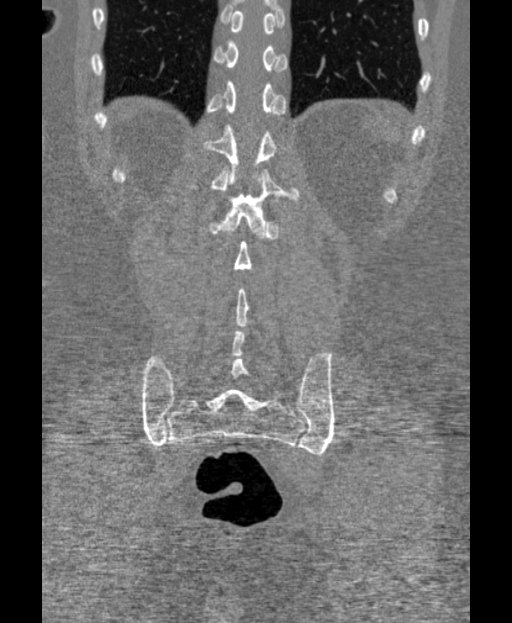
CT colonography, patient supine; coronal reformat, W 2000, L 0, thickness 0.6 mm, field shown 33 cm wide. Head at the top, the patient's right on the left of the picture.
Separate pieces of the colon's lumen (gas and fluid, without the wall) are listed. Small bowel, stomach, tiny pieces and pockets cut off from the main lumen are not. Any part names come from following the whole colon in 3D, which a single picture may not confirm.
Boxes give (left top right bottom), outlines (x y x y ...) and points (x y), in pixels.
The open lumen of the colon shows in one place.
1. Colon, near the midline: (196 453 281 526); 2.5 cm wide; gas-filled, no fluid.